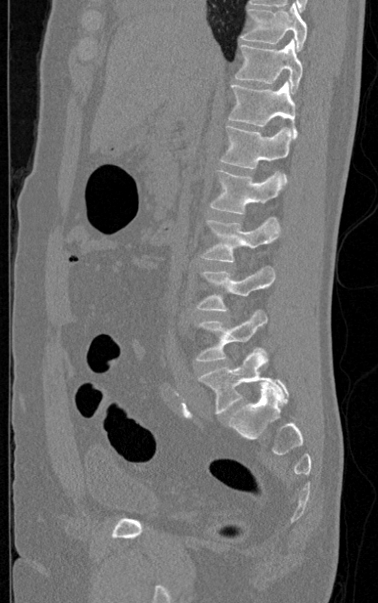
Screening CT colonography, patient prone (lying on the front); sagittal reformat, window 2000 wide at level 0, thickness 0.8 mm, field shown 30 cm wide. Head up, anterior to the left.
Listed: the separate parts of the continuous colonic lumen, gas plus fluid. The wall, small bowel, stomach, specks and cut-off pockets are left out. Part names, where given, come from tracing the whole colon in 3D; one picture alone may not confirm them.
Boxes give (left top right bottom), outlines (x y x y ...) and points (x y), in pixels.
The plane lies 2 cm right of the midline. Colon lumen: 5 pieces.
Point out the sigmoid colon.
(76 384 101 417), 1.8 cm wide, gas-filled, no fluid; (87 335 119 372), 1.9 cm wide, gas only; outline (112 404 119 408 127 419 133 420 152 435 155 448 149 459 130 461 118 453 111 443 104 423 108 415 108 408), 2.8 cm wide, filled with gas.
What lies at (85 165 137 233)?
Transverse colon, 4.0 cm wide, no fluid.
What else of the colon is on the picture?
Rectum near the sigmoid colon, outline (219 460 234 461 243 466 251 475 256 485 255 489 248 490 232 487 214 475 210 470 210 466 214 461), 1.9 cm wide, gas only.